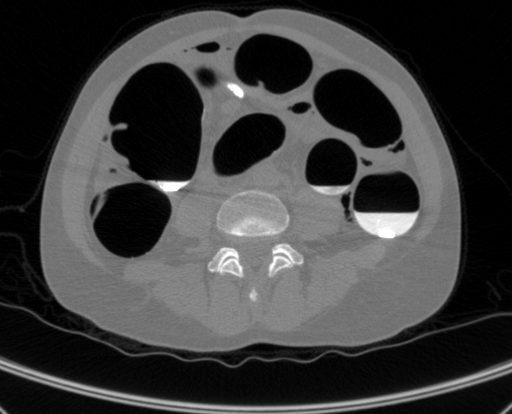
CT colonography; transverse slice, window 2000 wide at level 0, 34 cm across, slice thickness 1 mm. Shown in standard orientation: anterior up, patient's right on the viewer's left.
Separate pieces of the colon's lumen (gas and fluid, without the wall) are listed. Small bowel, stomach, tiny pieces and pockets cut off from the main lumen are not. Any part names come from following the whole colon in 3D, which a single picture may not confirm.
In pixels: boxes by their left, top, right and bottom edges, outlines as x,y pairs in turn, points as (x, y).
Position: supine, as the fluid layers on the posterior side.
The slice lies about 1 cm above the top of the iliac crests. Colon lumen: 8 pieces.
Ascending colon, on the patient's right, at (l=94, t=183, r=170, b=256): 4.2 cm wide, filled with gas. Cecum-ascending junction, on the patient's right, at (l=110, t=63, r=202, b=191): 5.0 cm wide, 5% of it is fluid, tagged (1170 HU), up to 9 mm deep, fluid at (l=154, t=178, r=189, b=191). Cecum, on the patient's right, at (l=199, t=70, r=213, b=83): 0.8 cm wide, gas only. Sigmoid colon, near the midline, at (l=214, t=114, r=284, b=174): 2.9 cm wide, no fluid. Transverse colon, near the midline, at (l=236, t=35, r=311, b=92): 3.3 cm wide, gas-filled, no fluid. Sigmoid colon, on the patient's left, at (l=306, t=139, r=355, b=194): 3.2 cm wide, 15% of it is fluid, contrast-tagged, about 470 HU, up to 9 mm deep, fluid at (l=309, t=182, r=348, b=194). Transverse colon, on the patient's left, at (l=314, t=70, r=400, b=146): 3.7 cm wide, no fluid. Descending colon, on the patient's left, at (l=354, t=173, r=418, b=238): 4.0 cm wide, about 40% fluid, contrast-tagged, about 840 HU, up to 20 mm deep, fluid at (l=355, t=209, r=417, b=238).
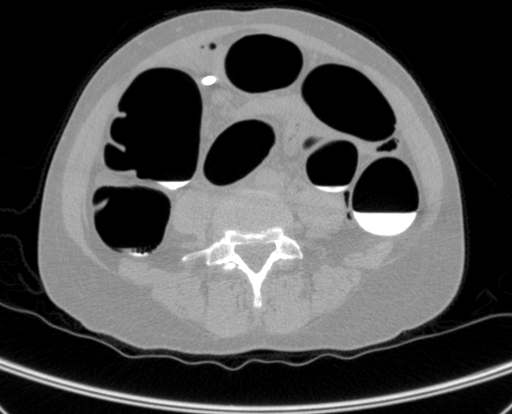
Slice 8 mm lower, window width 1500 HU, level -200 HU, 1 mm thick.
The open lumen of the colon shows in 7 places.
Cecum-ascending junction, on the patient's right, at (l=94, t=187, r=169, b=250): 3.9 cm wide, gas-filled, no fluid. Cecum-ascending junction, on the patient's right, at (l=105, t=69, r=201, b=188): 5.0 cm wide, under 5% fluid, tagged bright, near 820 HU, up to 7 mm deep, fluid at (l=157, t=179, r=188, b=188). Sigmoid colon, near the midline, at (l=204, t=120, r=273, b=184): 3.0 cm wide, no fluid. Transverse colon, near the midline, at (l=226, t=35, r=301, b=91): 3.7 cm wide, no fluid. Transverse colon, on the patient's left, at (l=302, t=64, r=394, b=140): 4.0 cm wide, no fluid. Sigmoid colon, on the patient's left, at (l=307, t=141, r=356, b=191): 2.9 cm wide, about 10% fluid, tagged (510 HU), up to 5 mm deep, fluid at (l=315, t=184, r=345, b=191). Descending colon, on the patient's left, at (l=353, t=158, r=417, b=235): 4.2 cm wide, about 30% fluid, contrast-tagged, about 820 HU, up to 17 mm deep, fluid at (l=354, t=210, r=415, b=235).
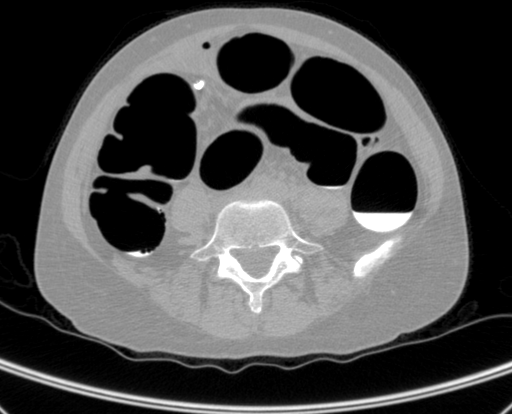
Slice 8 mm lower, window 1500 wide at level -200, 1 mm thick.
Colon lumen: 7 pieces.
Cecum-ascending junction, on the patient's right, at (l=90, t=176, r=171, b=251): 3.3 cm wide, gas-filled; some tagged residue lies along the wall. Cecum-ascending junction, on the patient's right, at (l=98, t=74, r=195, b=178): 4.5 cm wide, gas-filled, no fluid. Sigmoid colon, near the midline, at (l=200, t=131, r=261, b=189): 3.0 cm wide, gas-filled, no fluid. Transverse colon, near the midline, at (l=218, t=33, r=291, b=92): 3.8 cm wide, filled with gas. Sigmoid colon, on the patient's left, at outline (260,105,282,107,306,123,350,136,355,142,355,158,344,187,315,186,307,173,310,161,297,159,287,145,272,142,261,126,240,118,247,109): 3.0 cm wide, a little fluid, up to 4 mm deep, fluid at (l=319, t=184, r=344, b=189). Transverse colon, on the patient's left, at (l=291, t=57, r=384, b=132): 4.0 cm wide, gas-filled, no fluid. Sigmoid-descending junction, on the patient's left, at (l=352, t=152, r=416, b=231): 4.2 cm wide, 25% of it is fluid, contrast-tagged, about 810 HU, up to 14 mm deep, fluid at (l=354, t=210, r=411, b=231).